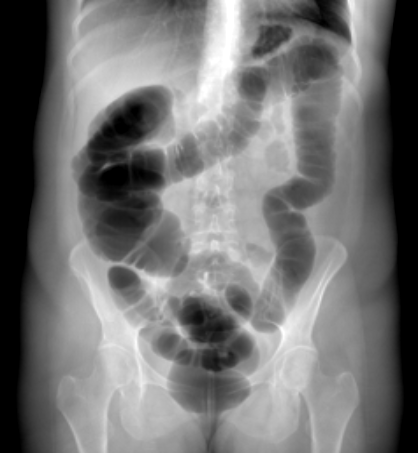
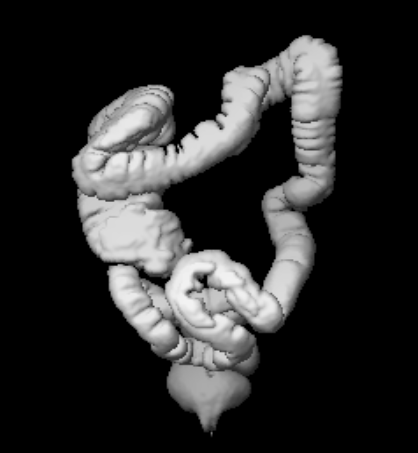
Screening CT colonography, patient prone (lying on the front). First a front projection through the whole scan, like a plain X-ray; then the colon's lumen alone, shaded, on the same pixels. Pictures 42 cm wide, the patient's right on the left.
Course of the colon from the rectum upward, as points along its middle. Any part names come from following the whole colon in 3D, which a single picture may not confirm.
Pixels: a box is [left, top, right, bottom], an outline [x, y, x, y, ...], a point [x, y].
Rectum: [207, 426] -> [195, 393] -> [210, 365] -> [229, 362].
Upper rectum or lowest sigmoid colon: [229, 362] -> [226, 337] -> [200, 323].
Sigmoid colon: [200, 323] -> [214, 310] -> [241, 303] -> [212, 301] -> [177, 314] -> [151, 304] -> [125, 280] -> [123, 283] -> [142, 316] -> [165, 342] -> [172, 349] -> [206, 356] -> [231, 356] -> [233, 336] -> [198, 321] -> [180, 289] -> [207, 262] -> [239, 283] -> [263, 316] -> [275, 305].
Junction of the sigmoid and descending colon: [275, 305] -> [290, 273] -> [296, 245] -> [289, 231].
Descending colon: [289, 231] -> [283, 199] -> [315, 188] -> [317, 151] -> [316, 118] -> [320, 82].
Left colic (splenic) flexure: [320, 82] -> [310, 59] -> [279, 77].
Transverse colon: [279, 77] -> [250, 83] -> [243, 106] -> [228, 141] -> [192, 160] -> [156, 171] -> [120, 181] -> [91, 166] -> [115, 136] -> [144, 115] -> [151, 108].
Hepatic flexure: [151, 108] -> [124, 115] -> [118, 135].
Ascending colon: [118, 135] -> [135, 169] -> [119, 198].
Cecum-ascending junction: [119, 198] -> [120, 223].
Cecum: [120, 223] -> [147, 244] -> [155, 248].
Centerline length 194 cm. Gas 2,460 mL, fluid 40 mL. Most fluid lies in the cecum (20 mL). Widest in the rectum, 5.2 cm. The splenic flexure is 17 cm and the hepatic flexure 12 cm above the top of the iliac crests.